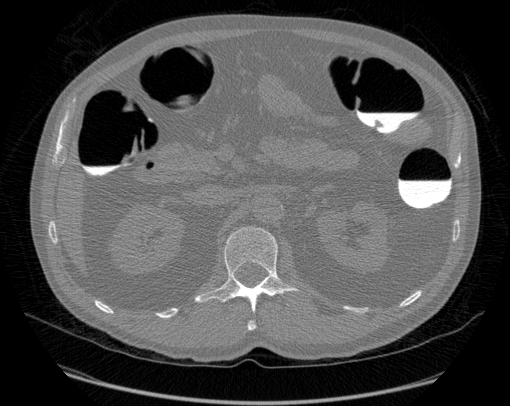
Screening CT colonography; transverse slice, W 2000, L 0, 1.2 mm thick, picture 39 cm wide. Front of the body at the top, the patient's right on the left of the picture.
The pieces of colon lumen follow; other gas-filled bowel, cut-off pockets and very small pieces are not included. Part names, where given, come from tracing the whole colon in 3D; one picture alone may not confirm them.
Boxes give (left top right bottom), outlines (x y x y ...) and points (x y), in pixels.
Position: supine, as the fluid layers on the back side.
The slice lies about 10 cm above the iliac crests. Colon lumen: 4 pieces.
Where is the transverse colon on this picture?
On the patient's right, (140 48 212 102), 3.5 cm wide, gas-filled, no fluid; on the patient's left, outline (339 57 347 60 346 66 357 62 350 81 352 85 361 75 363 62 370 58 380 59 397 71 404 70 420 88 423 102 418 113 388 133 364 123 357 114 361 98 354 96 351 109 343 103 335 86 331 65), 4.3 cm wide, about 20% fluid, tagged bright, near 1030 HU, up to 19 mm deep, fluid at (357 110 418 133).
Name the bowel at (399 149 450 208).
Descending colon, 3.9 cm wide, about 50% fluid, contrast-tagged, about 1150 HU, up to 25 mm deep, fluid at (399 177 450 208).
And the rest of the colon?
Ascending colon near the right colic (hepatic) flexure, on the patient's right, outline (110 90 124 97 122 112 136 111 134 104 141 110 146 120 155 126 156 140 146 148 145 129 141 127 140 149 135 134 130 151 123 153 119 161 123 166 103 174 91 174 80 164 79 155 85 109 93 96), 4.0 cm wide, 10% of it is fluid, tagged bright, near 1000 HU, up to 9 mm deep, fluid at (80 163 124 174).